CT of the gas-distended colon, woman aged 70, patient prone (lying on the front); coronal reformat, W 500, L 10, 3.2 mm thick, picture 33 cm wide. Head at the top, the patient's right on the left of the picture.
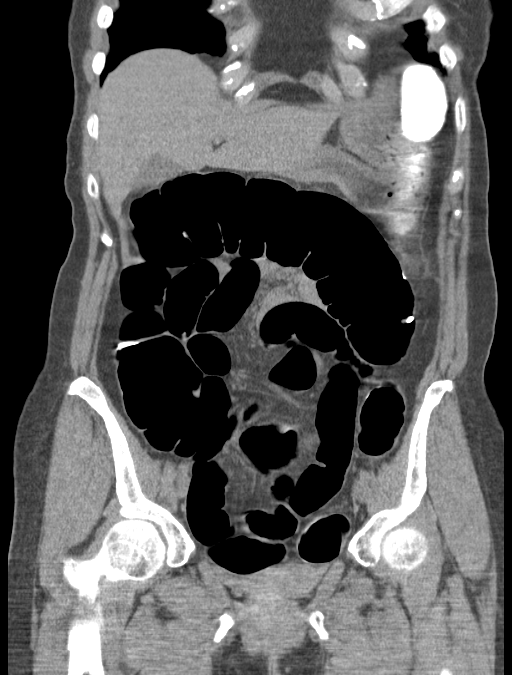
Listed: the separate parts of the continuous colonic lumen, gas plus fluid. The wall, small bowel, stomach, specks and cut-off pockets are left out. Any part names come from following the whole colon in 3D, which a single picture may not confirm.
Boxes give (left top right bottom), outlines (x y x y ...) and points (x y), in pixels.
7 separate pieces of colon lumen.
Loop of colon, on the patient's right, at (119 338 229 457): 4.5 cm wide, gas, with bright residue at its wall. Loop of colon, on the patient's right, at (123 313 163 338): 1.3 cm wide, gas-filled, no fluid. Loop of colon, across the midline, at outline (216 173 241 178 244 188 254 179 285 184 295 193 325 194 368 220 411 295 410 312 397 322 413 327 397 359 374 363 356 348 348 332 353 324 329 312 334 303 325 303 318 289 332 274 314 278 304 269 310 248 298 264 283 264 268 256 264 239 258 256 245 256 241 237 234 251 227 249 223 225 215 219 219 253 201 254 182 228 181 237 197 257 192 262 168 264 145 256 132 205 154 192 162 197 165 184 177 179): 4.7 cm wide, gas-filled; some tagged residue lies along the wall. Loop of colon, near the midline, at (242 428 292 464): 1.9 cm wide, no fluid. Loop of colon, on the patient's left, at (300 521 339 561): 2.0 cm wide, gas-filled, no fluid. Loop of colon, on the patient's left, at (359 391 402 454): 2.4 cm wide, gas only. Loop of colon, on the patient's left, at (402 67 445 137): 2.8 cm wide, filled with fluid, tagged (1960 HU).